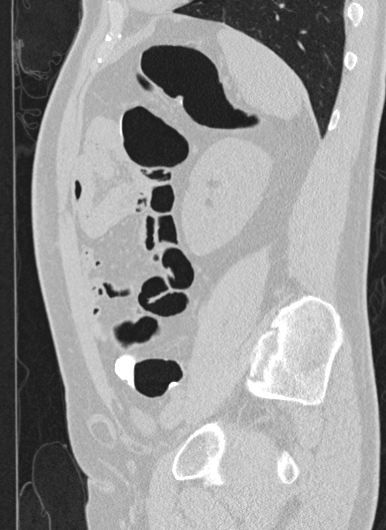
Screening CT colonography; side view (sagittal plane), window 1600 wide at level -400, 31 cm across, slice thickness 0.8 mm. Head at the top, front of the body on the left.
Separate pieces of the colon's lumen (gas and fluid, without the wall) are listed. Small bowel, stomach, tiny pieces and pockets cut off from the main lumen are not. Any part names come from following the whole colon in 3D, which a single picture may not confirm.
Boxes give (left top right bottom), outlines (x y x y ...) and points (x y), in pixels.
Patient prone (face down): fluid settles along the anterior wall.
The plane lies 7 cm left of the midline. 4 separate pieces of colon lumen.
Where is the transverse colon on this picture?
(123 107 187 166), 3.9 cm wide, gas-filled; some tagged residue lies along the wall.
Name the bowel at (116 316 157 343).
Sigmoid colon, 1.6 cm wide, no fluid.
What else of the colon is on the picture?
Sigmoid colon, (114 359 181 396), 2.9 cm wide, about 25% fluid, tagged (680 HU), up to 18 mm deep, fluid at (114 361 136 386).
Descending colon running into the splenic flexure, outline (159 46 179 46 204 55 213 64 231 107 247 117 253 116 256 122 225 128 194 120 184 107 182 95 170 96 142 69 143 53), 3.8 cm wide, gas-filled, no fluid.